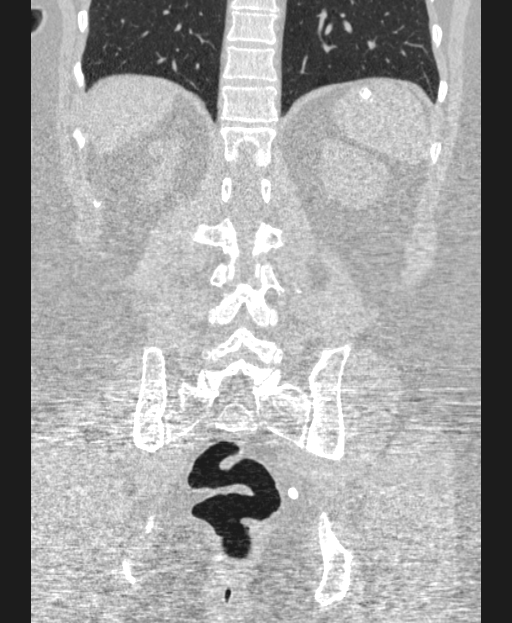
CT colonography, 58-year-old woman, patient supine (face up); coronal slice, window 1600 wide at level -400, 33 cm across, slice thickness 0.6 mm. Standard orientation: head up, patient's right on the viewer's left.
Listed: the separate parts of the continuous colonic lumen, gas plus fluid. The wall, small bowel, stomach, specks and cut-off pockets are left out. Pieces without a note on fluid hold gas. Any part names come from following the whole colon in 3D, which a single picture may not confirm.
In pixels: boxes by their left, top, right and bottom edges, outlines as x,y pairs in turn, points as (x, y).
One piece of colon lumen.
Colonic loop, near the midline, at outline (220,442,238,448,219,461,220,470,228,471,244,459,252,460,268,472,279,498,276,510,268,516,239,519,248,528,244,529,249,543,243,557,227,553,224,537,205,518,192,512,196,505,214,496,255,495,244,483,213,488,189,484,195,461): 2.2 cm wide.